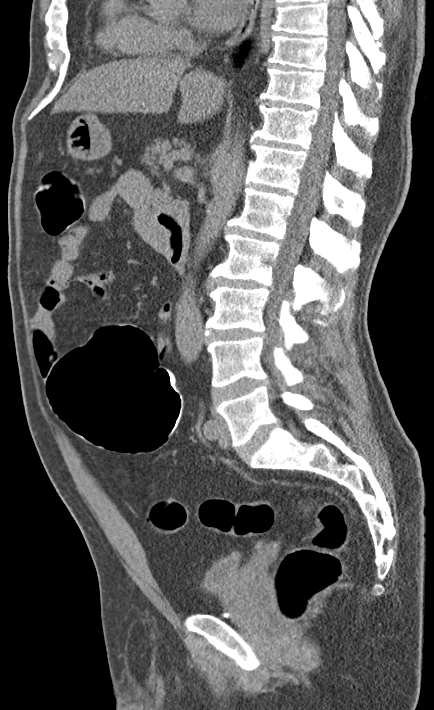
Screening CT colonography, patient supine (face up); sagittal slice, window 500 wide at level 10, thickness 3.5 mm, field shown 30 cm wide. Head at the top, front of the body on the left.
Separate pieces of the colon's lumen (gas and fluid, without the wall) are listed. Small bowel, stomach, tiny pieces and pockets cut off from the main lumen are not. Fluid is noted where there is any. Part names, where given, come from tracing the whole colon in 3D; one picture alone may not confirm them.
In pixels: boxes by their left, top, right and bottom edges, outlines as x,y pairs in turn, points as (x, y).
The plane lies in the midline. The open lumen of the colon shows in 8 places.
1. Colonic loop: outline (62,181,67,181,68,183,71,200,74,203,80,201,81,212,74,220,66,224,62,230,51,233,44,228,43,218,45,214,39,207,37,196); 2.2 cm wide; gas, with bright residue at its wall.
2. Colonic loop: (l=47, t=327, r=179, b=451); 7.0 cm wide; a little fluid, tagged (420 HU), fluid at (l=166, t=371, r=178, b=393).
3. Colonic loop: (l=152, t=505, r=160, b=522); 0.5 cm wide.
4. Colonic loop: (l=164, t=504, r=185, b=527); 1.4 cm wide.
5. Colonic loop: (l=200, t=501, r=232, b=529); 1.8 cm wide.
6. Colonic loop: (l=236, t=505, r=271, b=533); 1.6 cm wide.
7. Rectum: outline (303,551,330,556,338,562,339,572,331,582,305,597,302,609,291,615,282,608,278,577,288,556); 3.0 cm wide.
8. Colonic loop: outline (327,507,333,507,340,514,342,525,344,527,344,535,342,541,337,545,320,545,315,542,315,540,328,527,321,517,321,513); 1.4 cm wide.